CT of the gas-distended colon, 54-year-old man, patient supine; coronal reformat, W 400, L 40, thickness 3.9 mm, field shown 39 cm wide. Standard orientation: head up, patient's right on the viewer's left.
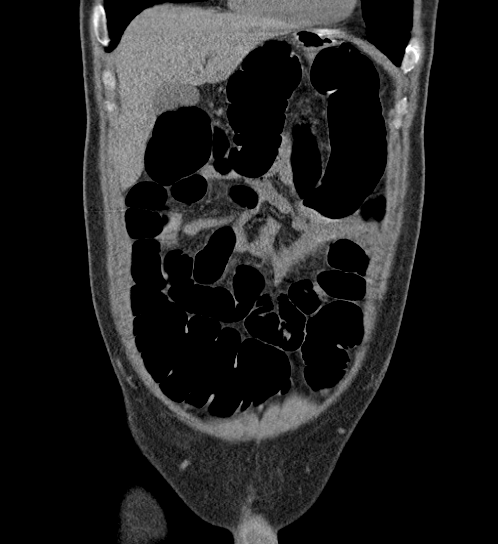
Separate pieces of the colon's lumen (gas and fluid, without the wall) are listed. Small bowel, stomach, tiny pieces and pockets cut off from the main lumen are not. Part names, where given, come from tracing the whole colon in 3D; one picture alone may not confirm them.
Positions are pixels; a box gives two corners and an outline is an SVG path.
7 separate pieces of colon lumen.
| Part | Side | Place | Width | Content |
| --- | --- | --- | --- | --- |
| colon | on the patient's right | outline M135 287L157 292L175 305L185 316L186 335L190 332L189 322L195 317L218 324L214 342L225 330L235 332L238 345L233 370L238 368L242 344L255 340L285 355L288 377L276 391L252 398L248 404L244 405L246 399L242 396L229 412L213 410L216 390L201 405L187 400L192 388L182 400L172 398L161 383L175 368L172 366L158 381L143 356L156 344L140 349L137 342L140 333L135 331L136 318L155 307L135 314Z | 4.1 cm | no fluid |
| colon | on the patient's right | x1=146 y1=109 x2=209 y2=183 | 4.2 cm | no fluid |
| colon | on the patient's right | x1=214 y1=133 x2=225 y2=155 | 0.9 cm | no fluid |
| colon | near the midline | x1=228 y1=44 x2=300 y2=175 | 4.0 cm | gas only |
| colon | on the patient's left | x1=294 y1=143 x2=318 y2=196 | 1.8 cm | no fluid |
| colon | on the patient's left | x1=302 y1=301 x2=360 y2=384 | 3.2 cm | filled with gas |
| colon | on the patient's left | outline M342 44L348 60L364 57L376 74L385 156L381 174L357 206L342 215L331 216L304 201L325 184L333 151L329 100L341 87H316L311 74L321 52L339 49Z | 4.2 cm | no fluid |